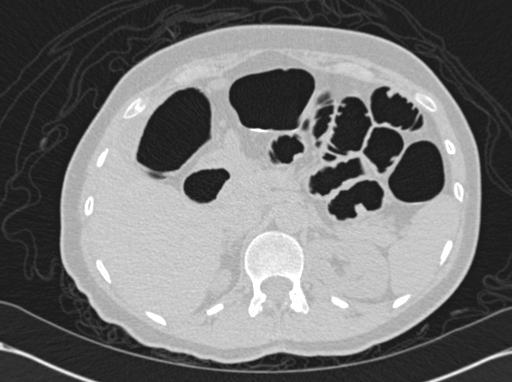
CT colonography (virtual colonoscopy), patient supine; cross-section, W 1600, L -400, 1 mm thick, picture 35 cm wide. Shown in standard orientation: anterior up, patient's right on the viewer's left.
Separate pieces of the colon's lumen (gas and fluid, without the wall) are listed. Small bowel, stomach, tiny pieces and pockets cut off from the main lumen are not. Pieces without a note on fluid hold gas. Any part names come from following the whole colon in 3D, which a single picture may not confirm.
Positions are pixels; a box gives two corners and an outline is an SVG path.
Level: about 12 cm above the top of the iliac crests. 3 separate pieces of colon lumen.
Hepatic flexure, on the patient's right, at x1=137 y1=88 x2=210 y2=171: 3.8 cm wide. Transverse colon, near the midline, at x1=230 y1=69 x2=313 y2=132: 3.9 cm wide, a little fluid, tagged (400 HU), up to 3 mm deep, fluid at x1=252 y1=128 x2=266 y2=132. Descending colon near the left colic (splenic) flexure, on the patient's left, at x1=389 y1=141 x2=443 y2=201: 3.3 cm wide.